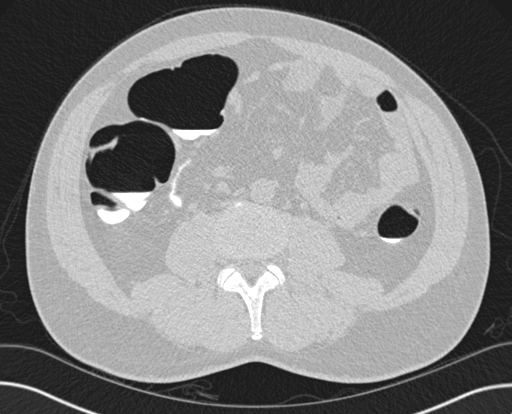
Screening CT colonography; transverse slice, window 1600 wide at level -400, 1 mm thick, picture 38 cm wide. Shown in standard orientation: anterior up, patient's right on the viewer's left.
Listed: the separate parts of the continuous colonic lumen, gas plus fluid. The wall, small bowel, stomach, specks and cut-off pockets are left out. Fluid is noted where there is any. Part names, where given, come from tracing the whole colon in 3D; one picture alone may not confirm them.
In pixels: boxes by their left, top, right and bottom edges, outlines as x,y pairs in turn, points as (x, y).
Position: supine (lying on the back), as the fluid layers on the posterior side.
Height: about 3 cm above the iliac crests. The open lumen of the colon shows in 4 places.
1. Ascending colon, on the patient's right: outline (135,121,162,129,173,145,174,158,167,179,161,182,153,176,154,186,143,205,130,214,112,190,91,183,86,162,90,164,96,153,112,150,118,143,119,137,115,135,105,143,90,145,97,131); 4.0 cm wide; 10% of it is fluid, tagged (910 HU), up to 18 mm deep, fluid at (l=113, t=191, r=149, b=214).
2. Ascending colon, on the patient's right: (l=91, t=192, r=114, b=205); 0.7 cm wide.
3. Transverse colon, on the patient's right: (l=128, t=55, r=237, b=138); 4.9 cm wide; about 5% fluid, tagged (1140 HU), up to 7 mm deep, fluid at (l=174, t=129, r=213, b=138).
4. Descending colon, on the patient's left: (l=378, t=206, r=417, b=242); 2.4 cm wide; about 10% fluid, tagged bright, near 570 HU, up to 5 mm deep, fluid at (l=382, t=236, r=402, b=242).